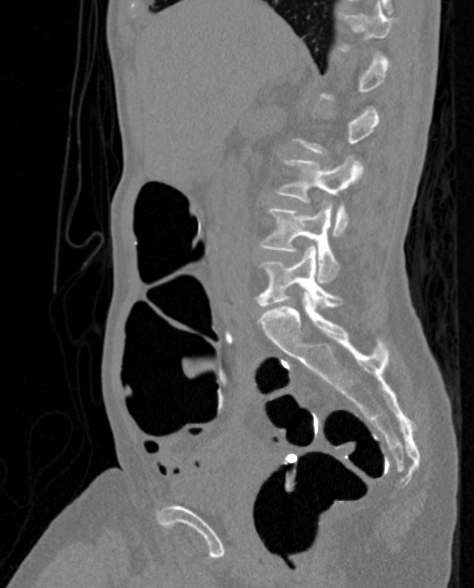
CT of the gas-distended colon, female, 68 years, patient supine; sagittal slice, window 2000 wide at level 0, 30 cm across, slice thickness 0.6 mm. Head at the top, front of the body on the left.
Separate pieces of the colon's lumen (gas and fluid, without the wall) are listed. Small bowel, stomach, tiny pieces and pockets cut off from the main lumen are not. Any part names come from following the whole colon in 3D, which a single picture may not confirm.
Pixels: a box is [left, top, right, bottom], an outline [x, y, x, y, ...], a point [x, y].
The plane lies 2 cm right of the midline. 7 separate pieces of colon lumen.
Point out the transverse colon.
[134, 182, 203, 282], 3.6 cm wide, gas only.
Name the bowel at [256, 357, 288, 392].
Sigmoid colon, 1.7 cm wide, gas-filled; some tagged residue lies along the wall.
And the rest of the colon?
Cecum near the ascending colon, outline [138, 301, 145, 302, 171, 327, 197, 334, 213, 348, 213, 355, 184, 355, 180, 359, 186, 378, 213, 373, 223, 392, 222, 408, 211, 419, 186, 422, 172, 432, 152, 435, 130, 413, 126, 398, 133, 395, 133, 389, 128, 383, 123, 385, 121, 373, 126, 323], 3.9 cm wide, under 5% fluid, tagged (500 HU), up to 5 mm deep, fluid at [216, 388, 223, 409].
Cecum near the ascending colon, outline [181, 275, 189, 275, 201, 284, 208, 301, 210, 328, 216, 340, 170, 317, 147, 296, 151, 288], 2.7 cm wide, gas only.
Rectum near the sigmoid colon, outline [310, 452, 333, 457, 356, 475, 366, 490, 358, 499, 334, 499, 319, 512, 309, 546, 285, 553, 292, 568, 265, 545, 256, 528, 254, 507, 263, 484, 281, 466, 292, 464, 284, 473, 283, 488, 288, 494, 293, 492, 298, 482, 298, 461], 3.6 cm wide, gas, with bright residue at its wall.
Sigmoid colon, outline [286, 395, 291, 396, 300, 409, 306, 410, 311, 415, 310, 427, 313, 435, 311, 441, 306, 445, 298, 445, 289, 441, 286, 435, 287, 429, 276, 426, 267, 413, 267, 402], 1.9 cm wide, gas, with bright residue at its wall.
Sigmoid colon near the rectum, outline [335, 411, 346, 411, 353, 415, 364, 425, 373, 440, 383, 448, 388, 460, 388, 470, 384, 476, 370, 476, 349, 458, 356, 449, 355, 440, 337, 445, 328, 440, 324, 429, 327, 419], 1.9 cm wide, about 5% fluid, tagged (530 HU), fluid at [378, 445, 388, 476].